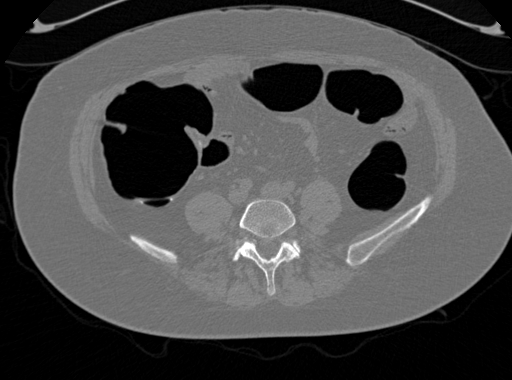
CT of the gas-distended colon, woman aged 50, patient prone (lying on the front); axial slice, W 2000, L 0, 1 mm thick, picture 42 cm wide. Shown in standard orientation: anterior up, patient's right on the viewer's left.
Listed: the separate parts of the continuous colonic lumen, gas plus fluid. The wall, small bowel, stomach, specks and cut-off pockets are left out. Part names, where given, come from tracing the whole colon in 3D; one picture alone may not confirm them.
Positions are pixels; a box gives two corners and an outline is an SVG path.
The slice lies about 1 cm below the top of the iliac crests. Colon lumen: 5 pieces.
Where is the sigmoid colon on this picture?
Near the midline, x1=244 y1=63 x2=322 y2=110, 3.9 cm wide, filled with gas; on the patient's left, x1=326 y1=70 x2=402 y2=122, 3.5 cm wide, gas only.
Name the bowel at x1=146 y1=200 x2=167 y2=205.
Cecum-ascending junction, 0.5 cm wide, no fluid.
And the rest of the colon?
Cecum near the ascending colon, on the patient's right, x1=102 y1=81 x2=211 y2=198, 6.3 cm wide, gas-filled, no fluid.
Junction of the sigmoid and descending colon, on the patient's left, x1=348 y1=142 x2=405 y2=210, 3.9 cm wide, gas only.